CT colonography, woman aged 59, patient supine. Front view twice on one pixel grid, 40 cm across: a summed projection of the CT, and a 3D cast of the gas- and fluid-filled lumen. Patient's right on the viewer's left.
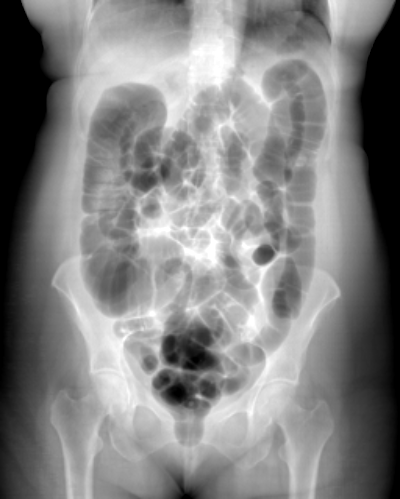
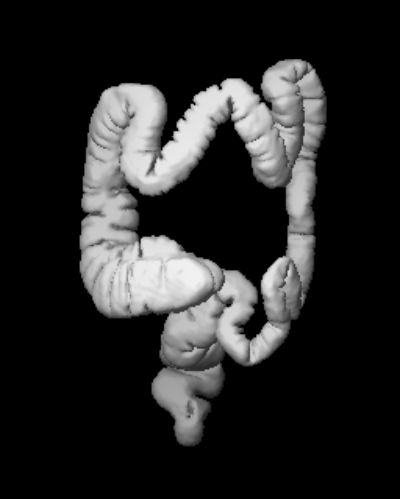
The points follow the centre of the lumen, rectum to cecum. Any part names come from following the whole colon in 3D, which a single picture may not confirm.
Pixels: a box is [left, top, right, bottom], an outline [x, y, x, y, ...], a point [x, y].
Rectum: [184, 436] to [179, 398] to [197, 375] to [194, 359].
Rectosigmoid region: [194, 359] to [201, 349] to [178, 337].
Sigmoid colon: [178, 337] to [206, 322] to [215, 286] to [243, 298] to [229, 334] to [252, 352] to [279, 324] to [272, 295] to [283, 266] to [288, 295].
Sigmoid-descending junction: [288, 295] to [288, 300] to [300, 263] to [299, 244].
Descending colon: [299, 244] to [300, 209] to [300, 177] to [302, 145] to [310, 106] to [306, 87].
Left colic (splenic) flexure: [306, 87] to [281, 75] to [278, 95].
Transverse colon: [278, 95] to [286, 126] to [276, 164] to [269, 164] to [256, 130] to [238, 96] to [206, 114] to [188, 148] to [163, 179] to [140, 162] to [145, 134].
Hepatic flexure: [145, 134] to [143, 102] to [117, 121].
Ascending colon: [117, 121] to [107, 153] to [104, 191] to [112, 230] to [109, 265] to [116, 277].
Cecum-ascending junction: [116, 277] to [134, 284].
Cecum: [134, 284] to [169, 280].
Length along the centre, lowest rectum to cecum: 163 cm. Lumen volume: 1,790 mL gas, 60 mL fluid. The largest share of the fluid, 60 mL, is in the ascending colon. Widest in the cecum, 4.9 cm. Above the top of the iliac crests, the splenic flexure rises 18 cm and the hepatic flexure 15 cm.